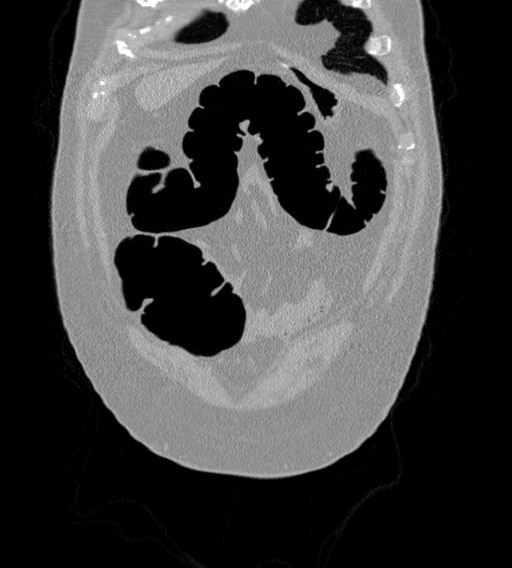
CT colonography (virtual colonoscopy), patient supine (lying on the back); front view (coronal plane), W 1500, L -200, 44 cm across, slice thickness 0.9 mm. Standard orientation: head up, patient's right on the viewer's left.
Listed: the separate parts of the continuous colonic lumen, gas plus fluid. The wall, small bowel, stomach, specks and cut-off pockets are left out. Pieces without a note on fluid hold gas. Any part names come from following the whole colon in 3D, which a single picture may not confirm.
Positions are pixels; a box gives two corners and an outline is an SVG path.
Colon lumen: 3 pieces.
1. Colon, on the patient's right: x1=115 y1=235 x2=245 y2=356; 5.4 cm wide.
2. Colon, across the midline: outline M243 70L253 74L254 85L260 75H274L300 92L304 105L296 114L312 115L306 131L322 137L323 146L314 153L323 160L314 167L328 171L324 189L331 193L336 187L338 198L354 210L356 156L370 151L380 163L384 197L360 229L327 230L334 210L319 229L284 209L271 183L275 178L264 167L269 157L258 151L264 140L259 131L249 132L248 118L237 123L244 134L235 133L241 145L232 151L237 185L224 214L172 231H144L133 224L127 196L135 178L158 173L150 189L156 194L169 172L185 169L192 186H201L190 168L194 159L183 149L186 133L194 131L189 118L205 108L200 103L205 88H219L225 76Z; 4.3 cm wide.
3. Colon, on the patient's right: x1=139 y1=149 x2=168 y2=169; 1.6 cm wide.